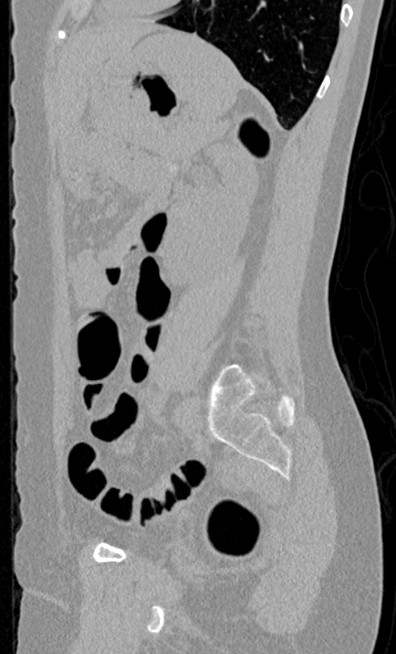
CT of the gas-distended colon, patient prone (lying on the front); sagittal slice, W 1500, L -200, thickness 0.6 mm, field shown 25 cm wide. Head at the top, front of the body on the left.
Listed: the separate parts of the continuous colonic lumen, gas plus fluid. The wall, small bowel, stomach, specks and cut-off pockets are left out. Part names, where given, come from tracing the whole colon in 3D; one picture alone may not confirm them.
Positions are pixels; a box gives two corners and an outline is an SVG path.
The plane lies 5 cm left of the midline. The open lumen of the colon shows in 9 places.
1. Sigmoid colon: outline M80 443L89 445L94 453L92 461L85 468V473L99 470L105 479L103 487L91 499L85 497L74 487L69 475L70 453Z; 1.4 cm wide; gas only.
2. Transverse colon: x1=72 y1=312 x2=119 y2=379; 2.6 cm wide; a trace of fluid.
3. Sigmoid colon: x1=101 y1=488 x2=132 y2=519; 1.1 cm wide; gas only.
4. Sigmoid colon: x1=141 y1=499 x2=153 y2=524; 0.8 cm wide; filled with gas.
5. Sigmoid colon: x1=165 y1=491 x2=175 y2=510; 0.5 cm wide; gas-filled, no fluid.
6. Sigmoid colon: x1=172 y1=475 x2=189 y2=499; 0.8 cm wide; gas-filled, no fluid.
7. Sigmoid colon: x1=181 y1=461 x2=204 y2=485; 1.2 cm wide; filled with gas.
8. Rectum: x1=208 y1=502 x2=258 y2=554; 3.0 cm wide; no fluid.
9. Descending colon: x1=240 y1=120 x2=268 y2=155; 1.4 cm wide; filled with gas.